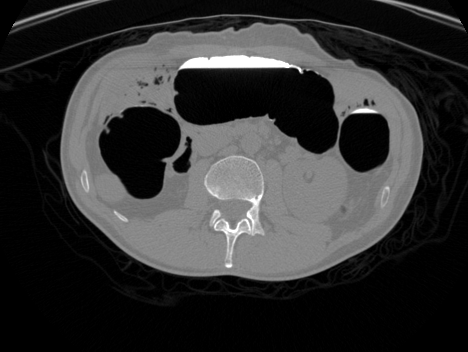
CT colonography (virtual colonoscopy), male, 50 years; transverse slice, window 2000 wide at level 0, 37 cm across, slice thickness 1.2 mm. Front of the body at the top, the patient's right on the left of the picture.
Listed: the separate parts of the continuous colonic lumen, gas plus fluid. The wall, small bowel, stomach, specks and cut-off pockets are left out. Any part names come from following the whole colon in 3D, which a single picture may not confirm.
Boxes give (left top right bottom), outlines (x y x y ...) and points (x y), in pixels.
The fluid lies against the anterior wall of the bowel, so the patient is prone.
Height: about 8 cm above the top of the iliac crests. 3 separate pieces of colon lumen.
1. Ascending colon near the right colic (hepatic) flexure, on the patient's right: (99 107 179 198); 4.6 cm wide; filled with gas.
2. Transverse colon near the right colic (hepatic) flexure, across the midline: (175 55 337 152); 5.2 cm wide; fluid fills about 15%, tagged bright, near 1160 HU, up to 16 mm deep, fluid at (180 55 302 74).
3. Descending colon, on the patient's left: (339 108 388 171); 3.9 cm wide; about 5% fluid, tagged bright, near 1000 HU, up to 5 mm deep, fluid at (351 108 378 114).